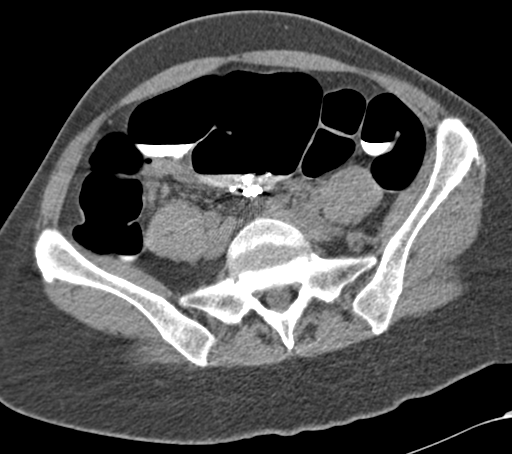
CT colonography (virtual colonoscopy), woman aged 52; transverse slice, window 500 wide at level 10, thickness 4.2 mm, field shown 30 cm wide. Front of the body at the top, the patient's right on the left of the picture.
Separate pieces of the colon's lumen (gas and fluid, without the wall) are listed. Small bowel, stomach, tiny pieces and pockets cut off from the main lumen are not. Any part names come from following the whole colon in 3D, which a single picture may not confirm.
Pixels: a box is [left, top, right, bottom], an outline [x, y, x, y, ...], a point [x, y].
The fluid lies against the back wall of the bowel, so the patient is supine (lying on the back).
Level: about 3 cm below the top of the iliac crests. The open lumen of the colon shows in 7 places.
1. Colonic loop, on the patient's right: [74, 174, 140, 259]; 2.8 cm wide; under 5% fluid, up to 5 mm deep, fluid at [121, 252, 137, 259].
2. Colonic loop, on the patient's right: [91, 135, 138, 171]; 2.0 cm wide; no fluid.
3. Colonic loop, on the patient's right: [130, 78, 217, 155]; 3.5 cm wide; about 10% fluid, contrast-tagged, about 1040 HU, up to 8 mm deep, fluid at [137, 142, 191, 155].
4. Colonic loop, across the midline: [193, 72, 320, 195]; 4.8 cm wide; about 15% fluid, about 200 HU, up to 16 mm deep, fluid at [197, 169, 284, 195].
5. Colonic loop, on the patient's left: outline [320, 130, 351, 141, 353, 147, 351, 152, 336, 165, 318, 174, 308, 175, 303, 169, 304, 160]; 1.9 cm wide; no fluid.
6. Colonic loop, on the patient's left: [323, 90, 364, 132]; 2.2 cm wide; gas only.
7. Colonic loop, on the patient's left: [362, 94, 423, 188]; 2.1 cm wide; fluid fills about 5%, contrast-tagged, about 980 HU, up to 9 mm deep, fluid at [362, 139, 389, 153].